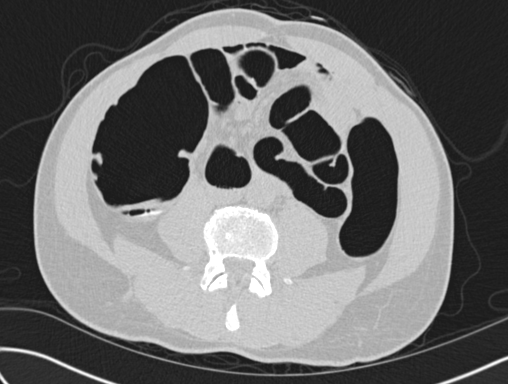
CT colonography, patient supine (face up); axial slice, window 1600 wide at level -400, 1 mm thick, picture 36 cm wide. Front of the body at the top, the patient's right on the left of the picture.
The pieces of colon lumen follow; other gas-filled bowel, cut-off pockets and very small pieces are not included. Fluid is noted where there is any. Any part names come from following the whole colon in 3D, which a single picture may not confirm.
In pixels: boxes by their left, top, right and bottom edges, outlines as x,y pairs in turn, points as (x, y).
Height: about 1 cm above the iliac crests. Colon lumen: 2 pieces.
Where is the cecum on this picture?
On the patient's right, (l=92, t=56, r=207, b=204), 5.7 cm wide.
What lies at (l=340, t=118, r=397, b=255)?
Descending colon, 3.2 cm wide.